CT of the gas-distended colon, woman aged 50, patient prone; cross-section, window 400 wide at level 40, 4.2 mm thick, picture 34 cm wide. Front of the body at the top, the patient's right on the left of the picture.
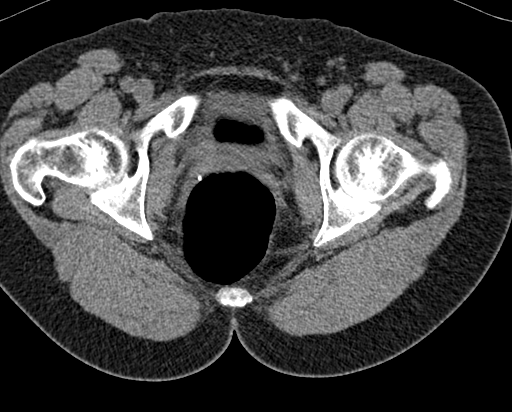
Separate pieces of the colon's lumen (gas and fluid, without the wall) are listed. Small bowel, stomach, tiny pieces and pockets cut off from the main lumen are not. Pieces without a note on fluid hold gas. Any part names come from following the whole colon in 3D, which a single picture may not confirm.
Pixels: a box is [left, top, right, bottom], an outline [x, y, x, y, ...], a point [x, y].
The slice lies about 16 cm below the iliac crests. The open lumen of the colon shows in one place.
Rectum, near the midline, at [188, 175, 274, 281]: 5.3 cm wide.
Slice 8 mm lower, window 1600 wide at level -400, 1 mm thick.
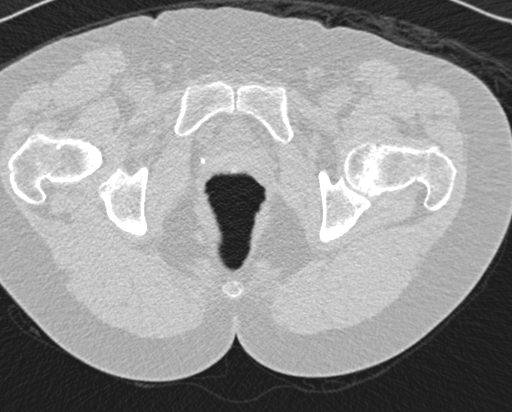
Colon lumen: one piece.
Rectum, near the midline, at outline [223, 175, 244, 175, 263, 188, 264, 197, 253, 214, 247, 252, 236, 268, 228, 266, 221, 256, 223, 232, 206, 191, 208, 181]: 3.1 cm wide.
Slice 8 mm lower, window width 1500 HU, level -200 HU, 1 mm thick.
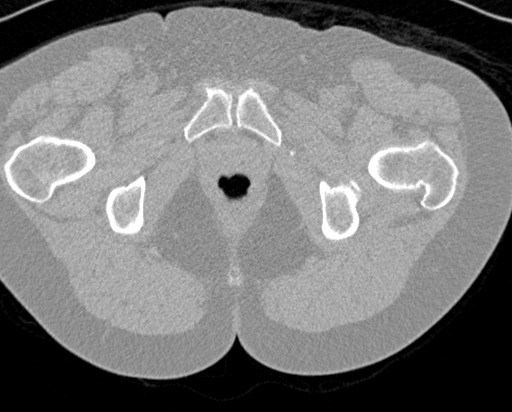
The open lumen of the colon shows in one place.
Rectum at [219, 175, 249, 196]: 1.3 cm wide.